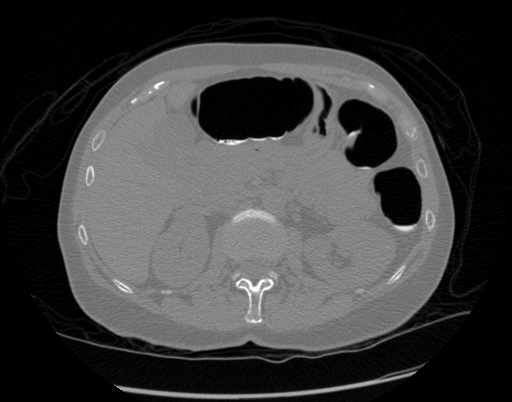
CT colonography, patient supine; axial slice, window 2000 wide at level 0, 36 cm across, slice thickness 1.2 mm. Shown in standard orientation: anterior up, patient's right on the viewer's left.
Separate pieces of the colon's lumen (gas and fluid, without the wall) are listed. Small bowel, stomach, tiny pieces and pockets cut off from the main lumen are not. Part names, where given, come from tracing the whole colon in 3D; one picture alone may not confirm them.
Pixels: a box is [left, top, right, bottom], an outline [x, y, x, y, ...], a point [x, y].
Height: about 10 cm above the iliac crests. 3 separate pieces of colon lumen.
Transverse colon running into the right colic (hepatic) flexure, across the midline, at [199, 77, 312, 139]: 4.2 cm wide, gas, with bright residue at its wall. Transverse colon, on the patient's left, at [339, 100, 395, 166]: 2.6 cm wide, gas-filled; some tagged residue lies along the wall. Descending colon, on the patient's left, at [374, 168, 420, 231]: 2.8 cm wide, fluid fills about 5%, tagged bright, near 560 HU, up to 6 mm deep, fluid at [394, 223, 415, 231].